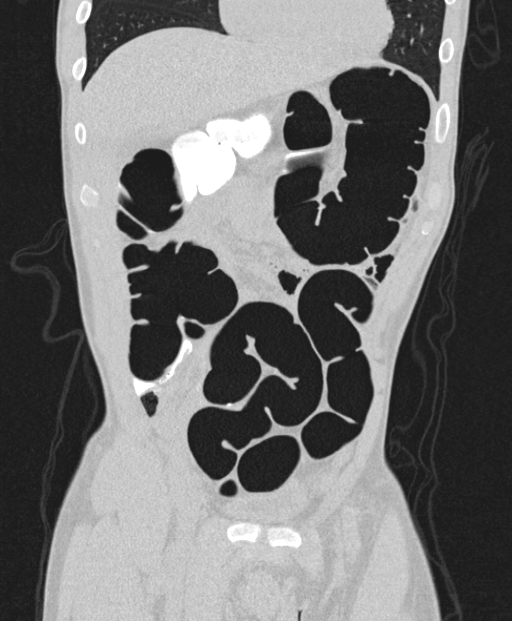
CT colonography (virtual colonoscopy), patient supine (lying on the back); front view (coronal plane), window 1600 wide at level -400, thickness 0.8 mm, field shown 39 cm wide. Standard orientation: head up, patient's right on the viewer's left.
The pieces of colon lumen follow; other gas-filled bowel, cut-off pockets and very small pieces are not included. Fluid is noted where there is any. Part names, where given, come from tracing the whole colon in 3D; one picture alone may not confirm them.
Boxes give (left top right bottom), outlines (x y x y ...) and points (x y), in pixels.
Colon lumen: 11 pieces.
Ascending colon near the right colic (hepatic) flexure, on the patient's right, at outline (119 211 143 229 145 234 141 238 135 239 119 227 117 222 117 214): 1.0 cm wide. Right colic (hepatic) flexure, on the patient's right, at (121 149 181 230): 3.6 cm wide, gas-filled; some tagged residue lies along the wall. Ascending colon near the cecum, on the patient's right, at outline (169 243 175 244 175 254 184 243 210 250 217 264 206 273 221 270 233 282 237 298 229 313 213 323 204 324 179 313 175 324 180 344 174 358 158 376 144 379 131 370 131 331 134 325 146 326 150 322 132 315 132 299 142 293 131 293 128 275 149 265 127 267 123 253 133 244 159 252): 4.6 cm wide, gas-filled; some tagged residue lies along the wall. Transverse colon running into the right colic (hepatic) flexure, on the patient's right, at outline (253 113 262 115 268 123 269 135 263 147 251 157 237 156 232 176 224 185 211 193 198 193 189 200 173 153 175 141 183 134 205 131 208 121 244 119): 4.4 cm wide, fluid fills about 90%, contrast-tagged, about 720 HU, fluid at (172 117 265 194). Cecum-ascending junction, on the patient's right, at (185 323 203 337): 1.0 cm wide. Sigmoid colon, across the midline, at outline (259 302 284 308 292 323 306 335 320 363 320 396 314 410 295 425 279 424 264 406 270 421 268 430 238 449 223 438 220 446 235 453 236 458 228 473 213 478 202 469 190 448 188 428 192 417 206 408 241 411 268 376 279 377 292 390 297 388 299 377 288 376 267 363 256 349 255 337 246 333 242 351 252 356 260 368 253 385 241 398 225 404 209 400 204 393 205 379 212 370 215 338 243 306): 3.6 cm wide. Sigmoid colon, near the midline, at (220 480 235 495): 1.0 cm wide. Sigmoid colon, near the midline, at (238 436 299 491): 3.5 cm wide. Transverse colon, on the patient's left, at outline (376 67 389 69 390 77 399 70 424 91 429 117 417 128 423 140 413 141 422 144 423 161 418 169 406 166 415 184 409 195 401 195 408 200 401 217 386 218 398 228 383 249 371 253 364 246 367 255 353 264 315 264 294 249 277 223 277 182 287 173 287 154 321 150 317 192 304 201 318 204 314 225 320 224 325 195 333 192 343 201 338 185 347 176 348 126 364 122 342 115 330 86 348 70): 4.8 cm wide, almost all gas. Transverse colon, on the patient's left, at (284 91 331 149): 3.1 cm wide. Sigmoid colon, on the patient's left, at outline (327 270 354 274 370 292 371 308 362 322 352 314 358 309 356 306 346 309 338 302 333 306 358 333 360 344 354 350 361 351 367 361 372 396 360 431 333 452 315 457 302 440 303 428 314 416 329 412 348 423 357 422 332 408 328 401 328 368 344 356 322 357 298 311 303 287 314 274): 3.4 cm wide.